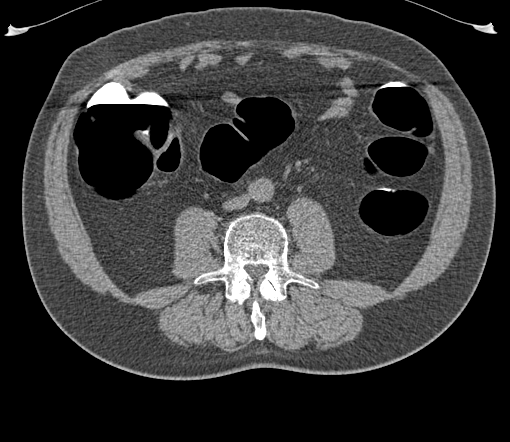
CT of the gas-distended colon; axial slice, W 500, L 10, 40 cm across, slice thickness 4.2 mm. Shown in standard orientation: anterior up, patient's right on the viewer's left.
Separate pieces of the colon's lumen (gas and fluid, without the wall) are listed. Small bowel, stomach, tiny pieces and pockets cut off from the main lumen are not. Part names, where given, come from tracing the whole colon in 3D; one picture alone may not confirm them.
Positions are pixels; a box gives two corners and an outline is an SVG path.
Position: prone (lying on the front), as the fluid layers on the anterior side.
Height: about 2 cm above the iliac crests. The open lumen of the colon shows in 5 places.
1. Cecum near the ascending colon, on the patient's right: x1=75 y1=82 x2=165 y2=186; 4.5 cm wide; 15% of it is fluid, tagged bright, near 1070 HU, up to 21 mm deep, fluid at x1=88 y1=82 x2=165 y2=108.
2. Sigmoid colon, near the midline: outline M269 98L278 100L289 110L293 125L285 138L259 152L233 181L222 179L206 169L201 150L209 131L227 125L254 147L250 137L235 124L238 121L250 126L237 108L246 99Z; 3.6 cm wide; no fluid.
3. Descending colon, on the patient's left: x1=361 y1=191 x2=425 y2=234; 3.1 cm wide; gas only.
4. Junction of the sigmoid and descending colon, on the patient's left: x1=369 y1=138 x2=425 y2=174; 2.9 cm wide; filled with gas.
5. Sigmoid colon, on the patient's left: x1=374 y1=82 x2=430 y2=134; 3.2 cm wide; about 5% fluid, tagged bright, near 880 HU, up to 5 mm deep, fluid at x1=383 y1=82 x2=405 y2=88.